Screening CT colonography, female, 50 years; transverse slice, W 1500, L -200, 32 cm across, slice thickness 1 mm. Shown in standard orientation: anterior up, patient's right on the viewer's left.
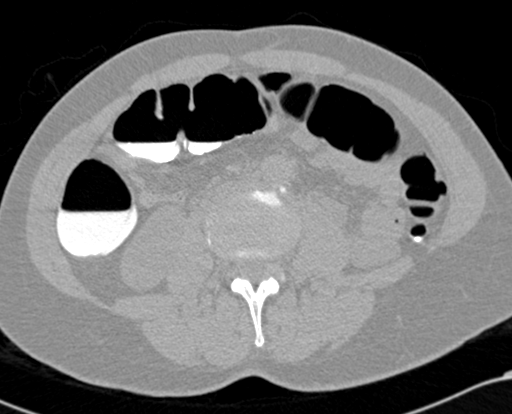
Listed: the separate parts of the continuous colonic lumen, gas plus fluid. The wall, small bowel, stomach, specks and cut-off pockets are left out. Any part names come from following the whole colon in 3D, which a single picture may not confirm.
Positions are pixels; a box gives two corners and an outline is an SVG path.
Position: supine (face up), as the fluid layers on the posterior side.
Height: about 2 cm above the top of the iliac crests. The open lumen of the colon shows in 6 places.
Ascending colon, on the patient's right, at x1=61 y1=160 x2=135 y2=256: 4.5 cm wide, about 55% fluid, tagged (590 HU), up to 31 mm deep, fluid at x1=61 y1=207 x2=135 y2=256. Transverse colon, on the patient's right, at outline M216 74L233 83L244 78L255 88L265 118L261 127L235 134L200 154L186 147L188 138L179 128L174 138L176 154L162 162L133 156L116 143V121L141 94L154 91L153 114L161 121V90L177 84L186 86L187 109L192 112L196 107L194 87Z: 3.5 cm wide, 15% of it is fluid, tagged (980 HU), up to 14 mm deep, fluid at x1=185 y1=139 x2=224 y2=154 and x1=116 y1=140 x2=176 y2=162. Sigmoid colon, on the patient's left, at outline M303 84L310 85L312 90L302 113L299 116H295L283 106L282 100H284V97L288 91L296 86Z: 1.4 cm wide, gas-filled, no fluid. Sigmoid colon, on the patient's left, at outline M330 85L364 96L389 116L397 134L391 150L374 160L363 159L353 152L352 145L347 150L341 149L310 131L307 122L320 91Z: 3.5 cm wide, filled with gas. Descending colon, on the patient's left, at x1=401 y1=156 x2=445 y2=200: 1.9 cm wide, no fluid. Descending colon, on the patient's left, at x1=411 y1=208 x2=432 y2=215: 0.5 cm wide, filled with gas.